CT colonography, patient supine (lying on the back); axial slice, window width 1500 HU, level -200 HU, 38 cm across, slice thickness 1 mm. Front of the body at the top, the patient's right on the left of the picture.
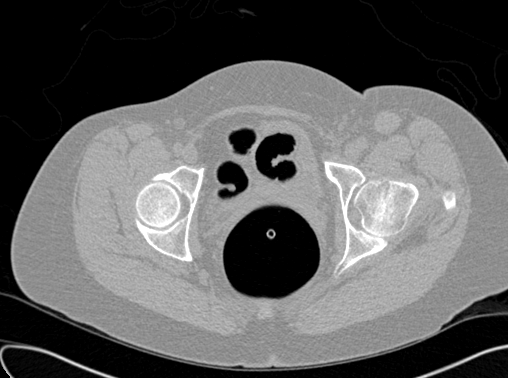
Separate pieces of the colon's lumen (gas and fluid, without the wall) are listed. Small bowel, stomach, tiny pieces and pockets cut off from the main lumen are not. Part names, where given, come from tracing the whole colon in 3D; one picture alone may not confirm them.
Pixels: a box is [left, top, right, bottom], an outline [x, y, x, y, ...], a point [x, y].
The slice lies about 14 cm below the top of the iliac crests. One piece of colon lumen.
Rectum, near the midline, at [224, 207, 318, 297]: 6.6 cm wide, gas only.
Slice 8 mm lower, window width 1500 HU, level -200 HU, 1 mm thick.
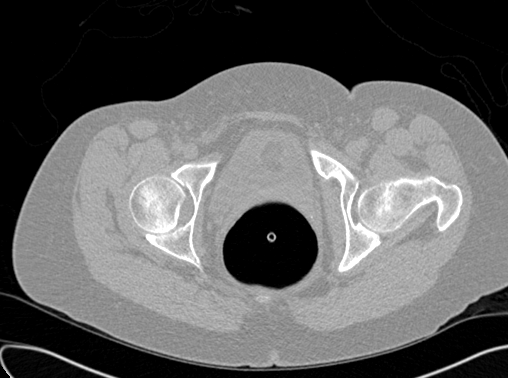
The open lumen of the colon shows in one place.
Rectum, near the midline, at [223, 203, 317, 287]: 6.1 cm wide, gas only.
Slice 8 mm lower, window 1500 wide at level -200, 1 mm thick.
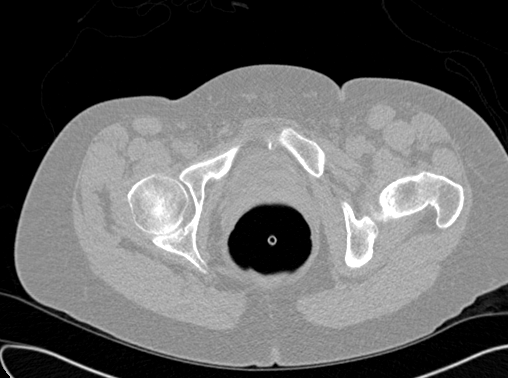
Colon lumen: one piece.
Rectum, near the midline, at [228, 205, 311, 273]: 4.9 cm wide, filled with gas.